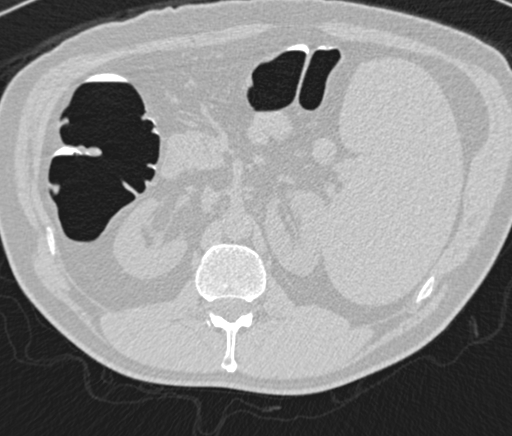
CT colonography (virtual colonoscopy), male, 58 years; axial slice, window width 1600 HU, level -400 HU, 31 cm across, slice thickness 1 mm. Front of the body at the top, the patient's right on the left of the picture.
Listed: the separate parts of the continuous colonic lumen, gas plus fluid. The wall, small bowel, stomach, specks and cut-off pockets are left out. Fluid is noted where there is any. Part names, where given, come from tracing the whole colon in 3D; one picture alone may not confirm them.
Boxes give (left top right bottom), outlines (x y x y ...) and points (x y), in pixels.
The fluid lies against the front wall of the bowel, so the patient is prone (face down).
Height: about 9 cm above the iliac crests. Colon lumen: 3 pieces.
1. Colon, on the patient's right: (49 74 158 240); 4.3 cm wide; 5% of it is fluid, tagged bright, near 1000 HU, up to 6 mm deep, fluid at (86 74 126 83) and (55 148 76 156).
2. Colon, on the patient's left: outline (298 44 305 45 307 52 304 53 291 101 279 108 255 109 248 97 249 89 254 85 253 72 258 66 273 61 289 47); 2.6 cm wide; about 5% fluid, tagged bright, near 870 HU, up to 6 mm deep, fluid at (287 44 307 53).
3. Colon, on the patient's left: outline (320 46 334 47 338 51 339 57 325 78 319 103 314 108 305 108 300 102 300 93 312 57); 1.4 cm wide; fluid fills about 5%, contrast-tagged, about 270 HU, up to 3 mm deep, fluid at (316 46 334 50).